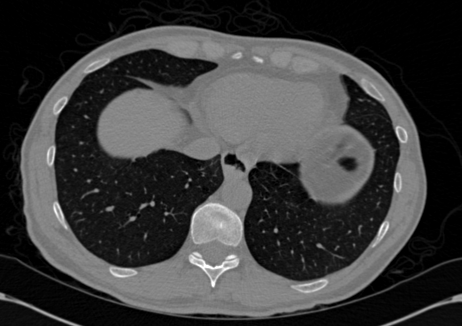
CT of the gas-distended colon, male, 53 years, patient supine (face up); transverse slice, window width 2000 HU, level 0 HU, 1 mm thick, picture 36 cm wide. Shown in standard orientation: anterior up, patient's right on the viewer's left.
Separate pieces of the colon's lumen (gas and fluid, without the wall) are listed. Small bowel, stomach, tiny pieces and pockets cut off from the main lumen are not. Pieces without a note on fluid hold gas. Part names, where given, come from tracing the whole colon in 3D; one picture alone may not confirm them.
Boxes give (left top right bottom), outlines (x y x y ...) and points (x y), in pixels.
Height: about 20 cm above the top of the iliac crests. The open lumen of the colon shows in one place.
Splenic flexure, on the patient's left, at (341 159 353 168): 0.5 cm wide.